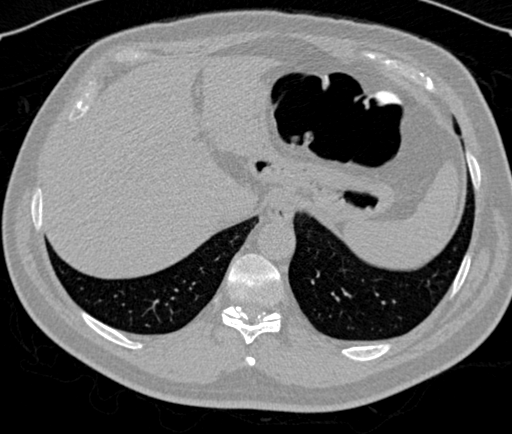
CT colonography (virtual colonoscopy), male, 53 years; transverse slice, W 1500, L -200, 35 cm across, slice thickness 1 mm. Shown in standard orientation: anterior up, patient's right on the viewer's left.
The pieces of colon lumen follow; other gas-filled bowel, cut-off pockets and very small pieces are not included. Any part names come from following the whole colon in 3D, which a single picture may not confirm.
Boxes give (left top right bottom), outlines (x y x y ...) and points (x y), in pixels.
The fluid lies against the anterior wall of the bowel, so the patient is prone.
Height: about 20 cm above the top of the iliac crests. One piece of colon lumen.
| Part | Side | Place | Width | Content |
| --- | --- | --- | --- | --- |
| left colic (splenic) flexure running into the transverse colon | on the patient's left | (272 73 401 166) | 4.0 cm | a little fluid, contrast-tagged, about 590 HU, up to 10 mm deep, fluid at (375 92 400 106) |